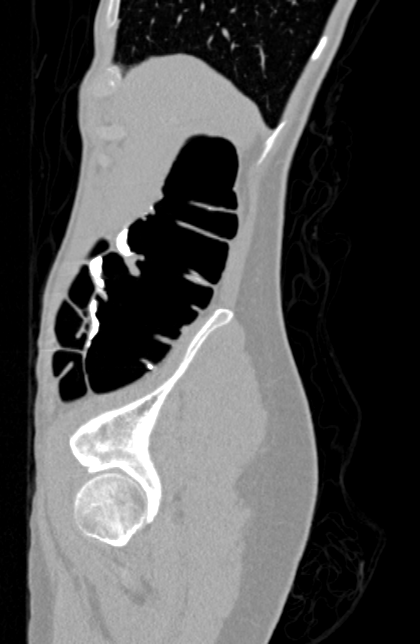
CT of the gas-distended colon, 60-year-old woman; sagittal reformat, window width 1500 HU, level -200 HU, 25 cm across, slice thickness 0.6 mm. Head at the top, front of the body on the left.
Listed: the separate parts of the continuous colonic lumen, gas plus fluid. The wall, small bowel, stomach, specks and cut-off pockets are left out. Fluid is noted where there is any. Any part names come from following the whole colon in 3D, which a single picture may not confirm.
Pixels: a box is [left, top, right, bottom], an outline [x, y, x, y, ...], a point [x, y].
Position: prone (lying on the front), as the fluid layers on the anterior side.
The plane lies 9 cm right of the midline. One piece of colon lumen.
1. Stretch from the ascending colon to the cecum: outline [199, 135, 220, 137, 234, 147, 236, 206, 188, 203, 235, 214, 236, 232, 220, 237, 174, 221, 227, 244, 220, 277, 212, 283, 188, 268, 183, 278, 212, 289, 206, 307, 190, 304, 197, 315, 178, 328, 176, 339, 153, 335, 169, 349, 157, 362, 140, 357, 148, 370, 140, 377, 95, 392, 85, 364, 94, 337, 90, 303, 99, 302, 96, 296, 105, 303, 108, 294, 105, 283, 94, 282, 90, 263, 116, 253, 128, 273, 139, 277, 136, 263, 144, 254, 120, 253, 117, 238, 124, 227, 156, 213, 181, 149]; 3.8 cm wide; about 5% fluid, contrast-tagged, about 1640 HU, up to 9 mm deep, fluid at [117, 227, 130, 253], [90, 256, 104, 285] and [90, 301, 99, 335].